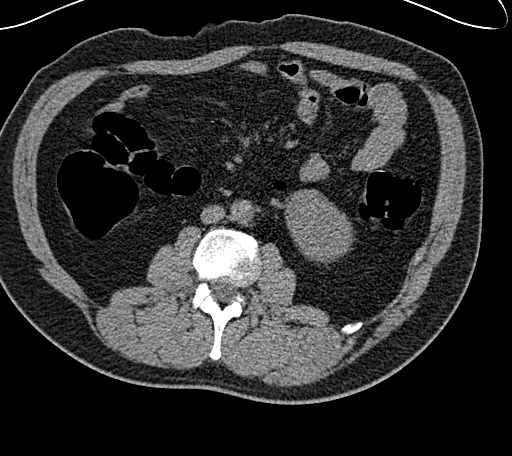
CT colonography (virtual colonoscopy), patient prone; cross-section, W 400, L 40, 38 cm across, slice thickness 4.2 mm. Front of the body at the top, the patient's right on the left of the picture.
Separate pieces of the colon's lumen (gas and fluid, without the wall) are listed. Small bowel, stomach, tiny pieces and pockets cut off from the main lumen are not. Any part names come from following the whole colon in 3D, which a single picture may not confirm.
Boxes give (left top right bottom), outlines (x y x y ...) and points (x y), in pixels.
Level: about 6 cm above the iliac crests. 2 separate pieces of colon lumen.
1. Upper cecum or lowest ascending colon, on the patient's right: outline (76 153 98 156 102 162 97 172 106 169 116 175 122 173 136 188 136 199 130 210 101 235 87 233 95 227 93 223 78 218 75 222 60 192 59 173 69 156); 4.0 cm wide; no fluid.
2. Descending colon, on the patient's left: (368 173 418 216); 1.8 cm wide; gas-filled, no fluid.
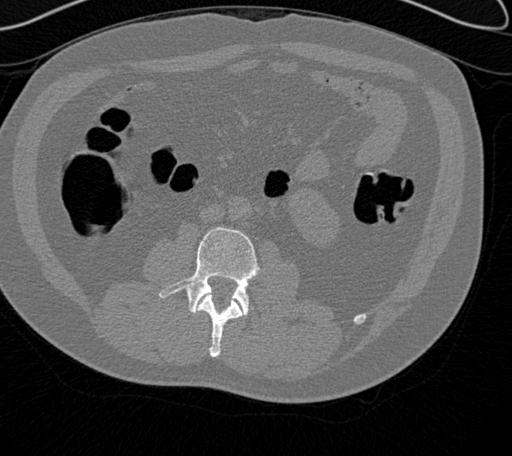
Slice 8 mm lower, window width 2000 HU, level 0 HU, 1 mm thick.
2 separate pieces of colon lumen.
1. Upper cecum or lowest ascending colon, on the patient's right: (62 155 121 234); 4.1 cm wide; filled with gas.
2. Descending colon, on the patient's left: outline (381 173 401 178 399 184 402 192 407 180 409 180 413 187 412 192 406 199 393 202 391 214 394 220 389 221 385 218 385 206 378 203 375 205 376 221 370 223 362 221 354 211 354 203 362 177 370 176 371 183 375 186); 1.9 cm wide; no fluid.
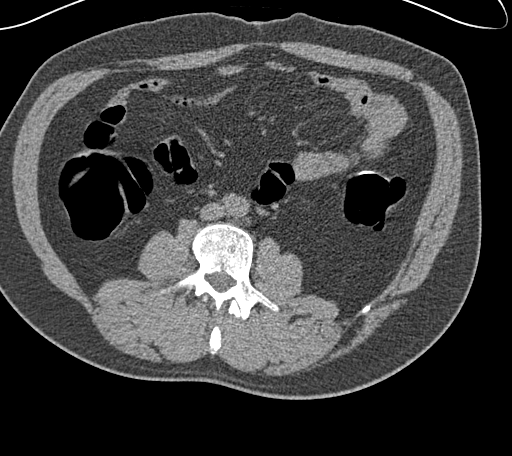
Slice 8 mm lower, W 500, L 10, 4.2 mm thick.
The open lumen of the colon shows in 3 places.
1. Cecum near the ascending colon, on the patient's right: outline (97 155 118 162 144 200 142 206 133 211 122 179 115 172 113 185 122 203 119 220 106 236 92 238 71 216 65 198 98 162 80 165 71 161 78 158 87 160); 3.8 cm wide; filled with gas.
2. Cecum, on the patient's right: outline (128 160 137 161 147 173 147 179 149 181 147 190 143 188 138 178 132 171 127 161); 0.8 cm wide; no fluid.
3. Descending colon, on the patient's left: outline (363 175 375 175 384 180 388 202 392 198 392 182 398 179 402 183 402 193 388 203 382 217 372 223 363 222 364 213 359 205 356 206 356 220 352 219 347 212 350 183 353 181 354 186 359 187 362 183 360 177); 2.3 cm wide; gas-filled; some tagged residue lies along the wall.